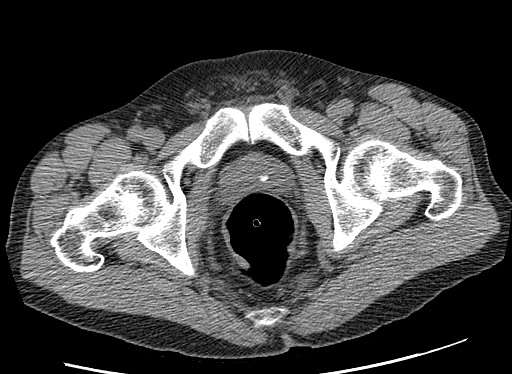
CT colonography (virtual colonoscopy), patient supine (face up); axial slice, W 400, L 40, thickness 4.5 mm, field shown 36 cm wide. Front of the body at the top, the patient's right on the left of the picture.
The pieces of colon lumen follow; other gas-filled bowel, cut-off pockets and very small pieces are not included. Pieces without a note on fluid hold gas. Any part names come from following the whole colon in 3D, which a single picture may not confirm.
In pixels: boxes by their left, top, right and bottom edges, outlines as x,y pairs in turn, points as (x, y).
The slice lies about 15 cm below the iliac crests. The open lumen of the colon shows in one place.
1. Rectum, near the midline: (l=230, t=195, r=291, b=282); 4.0 cm wide.